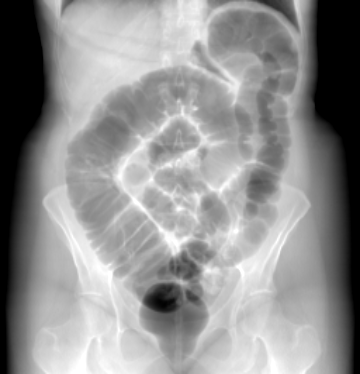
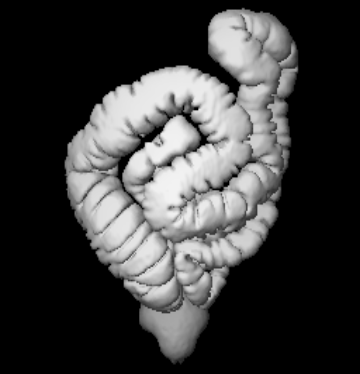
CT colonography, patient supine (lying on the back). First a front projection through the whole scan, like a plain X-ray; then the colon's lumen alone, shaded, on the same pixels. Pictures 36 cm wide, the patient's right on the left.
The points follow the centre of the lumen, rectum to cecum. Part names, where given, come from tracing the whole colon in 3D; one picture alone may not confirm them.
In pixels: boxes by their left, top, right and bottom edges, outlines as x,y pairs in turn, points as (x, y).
Rectum: (174, 354) -> (178, 325) -> (175, 300) -> (178, 282).
Rectosigmoid region: (178, 282) -> (189, 266) -> (198, 246).
Sigmoid colon: (198, 246) -> (219, 225) -> (198, 196) -> (164, 176) -> (167, 148) -> (189, 137) -> (161, 155) -> (135, 176) -> (151, 199) -> (179, 223) -> (201, 257) -> (215, 284) -> (194, 289) -> (183, 255) -> (217, 255) -> (232, 253).
Sigmoid-descending junction: (232, 253) -> (254, 228) -> (257, 196) -> (262, 180).
Descending colon: (262, 180) -> (278, 143) -> (271, 106) -> (284, 83) -> (279, 54).
Left colic (splenic) flexure: (279, 54) -> (259, 34) -> (226, 29).
Transverse colon: (226, 29) -> (233, 56) -> (263, 73) -> (252, 108) -> (260, 146) -> (265, 179) -> (240, 201) -> (213, 214) -> (175, 223) -> (164, 191) -> (198, 174) -> (229, 154) -> (223, 119) -> (198, 90) -> (178, 84).
Hepatic flexure: (178, 84) -> (146, 105) -> (117, 128).
Ascending colon: (117, 128) -> (94, 153) -> (99, 186) -> (104, 217).
Upper cecum or lowest ascending colon: (104, 217) -> (130, 245).
Cecum: (130, 245) -> (154, 271) -> (155, 280).
The colon measures 193 cm along its middle. Gas 2,020 mL, fluid 70 mL. The largest share of the fluid, 30 mL, is in the ascending colon. Widest in the upper cecum or lowest ascending colon, 4.3 cm. The splenic flexure is 14 cm and the hepatic flexure 7 cm above the top of the iliac crests. The transverse colon reaches down to 4 cm below the top of the iliac crests. A sigmoid loop reaches 4 cm above the top of the iliac crests.